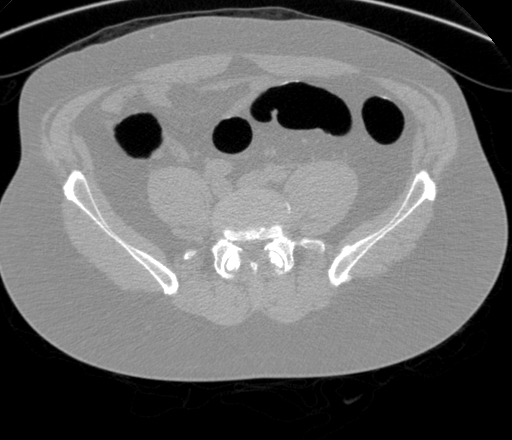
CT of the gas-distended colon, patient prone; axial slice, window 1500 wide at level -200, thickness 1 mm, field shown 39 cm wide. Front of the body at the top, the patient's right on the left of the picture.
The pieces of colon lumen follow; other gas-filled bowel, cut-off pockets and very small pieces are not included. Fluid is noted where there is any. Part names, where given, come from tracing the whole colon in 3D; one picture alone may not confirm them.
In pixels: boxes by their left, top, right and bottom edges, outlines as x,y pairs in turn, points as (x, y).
Height: about 2 cm below the top of the iliac crests. Colon lumen: 4 pieces.
1. Colonic loop, on the patient's right: (l=116, t=114, r=160, b=156); 3.0 cm wide.
2. Colonic loop, near the midline: (l=213, t=118, r=251, b=152); 2.5 cm wide.
3. Colonic loop, on the patient's left: (l=252, t=83, r=350, b=134); 3.4 cm wide.
4. Colonic loop, on the patient's left: (l=363, t=97, r=403, b=143); 2.8 cm wide.